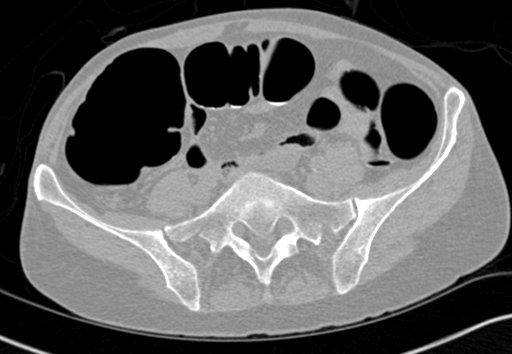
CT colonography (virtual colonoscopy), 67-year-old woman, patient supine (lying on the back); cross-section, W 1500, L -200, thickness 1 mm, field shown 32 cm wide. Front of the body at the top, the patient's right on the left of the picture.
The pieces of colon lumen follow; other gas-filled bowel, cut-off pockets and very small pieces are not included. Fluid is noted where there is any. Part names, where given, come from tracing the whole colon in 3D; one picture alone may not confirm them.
Boxes give (left top right bottom), outlines (x y x y ...) and points (x y), in pixels.
Height: about 4 cm below the iliac crests. Colon lumen: 5 pieces.
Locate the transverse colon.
Near the midline, (184 42 258 106), 3.4 cm wide; near the midline, (263 38 313 100), 2.7 cm wide, gas-filled; some tagged residue lies along the wall; on the patient's left, (341 72 378 109), 1.9 cm wide.
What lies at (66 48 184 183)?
Cecum near the ascending colon, 5.6 cm wide.
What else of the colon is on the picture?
Sigmoid-descending junction, on the patient's left, (382 84 436 158), 3.3 cm wide.
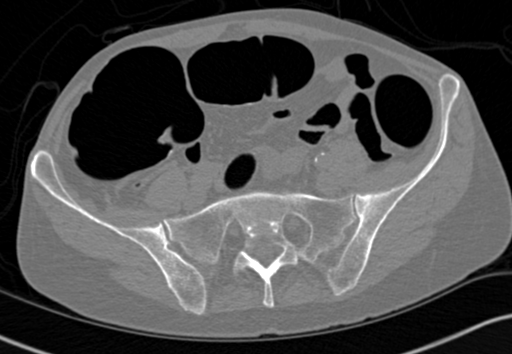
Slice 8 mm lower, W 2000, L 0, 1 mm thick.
The open lumen of the colon shows in 4 places.
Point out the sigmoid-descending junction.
On the patient's left, (375 75 431 146), 3.4 cm wide.
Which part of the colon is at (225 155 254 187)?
Sigmoid colon, 1.4 cm wide.
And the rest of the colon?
Cecum near the ascending colon, on the patient's right, (69 47 203 179), 5.4 cm wide.
Transverse colon, across the midline, (188 36 313 104), 3.8 cm wide.
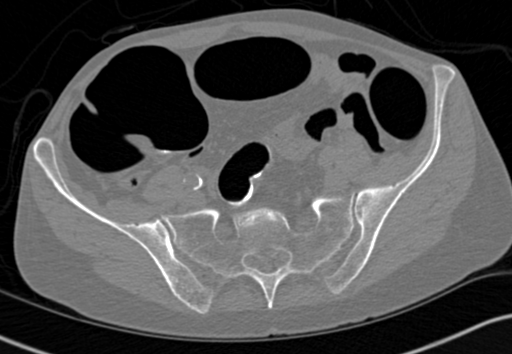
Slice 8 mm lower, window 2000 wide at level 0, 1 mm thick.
Colon lumen: 4 pieces.
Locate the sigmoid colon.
Near the midline, outline (251 143 263 146 268 158 259 170 259 176 254 178 251 174 247 178 247 191 251 188 249 199 242 204 233 205 222 195 219 177 228 161 243 147), 1.8 cm wide, about 10% fluid, tagged (810 HU), fluid at (228 188 251 205).
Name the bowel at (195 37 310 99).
Transverse colon, 3.8 cm wide.
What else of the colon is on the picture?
Cecum near the ascending colon, on the patient's right, (70 46 207 171), 5.4 cm wide, under 5% fluid, contrast-tagged, about 350 HU, up to 3 mm deep, fluid at (158 149 173 153).
Sigmoid-descending junction, on the patient's left, (370 68 425 138), 3.3 cm wide.